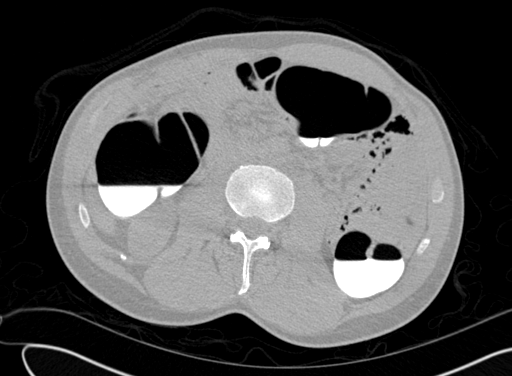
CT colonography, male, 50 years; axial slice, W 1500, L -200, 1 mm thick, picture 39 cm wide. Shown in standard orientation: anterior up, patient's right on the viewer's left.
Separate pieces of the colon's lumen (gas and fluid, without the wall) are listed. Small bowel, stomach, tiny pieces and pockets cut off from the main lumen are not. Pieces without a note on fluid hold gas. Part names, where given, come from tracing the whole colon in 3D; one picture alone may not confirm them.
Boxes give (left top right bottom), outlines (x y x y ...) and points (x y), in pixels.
Position: supine, as the fluid layers on the back side.
The slice lies about 7 cm above the top of the iliac crests. 4 separate pieces of colon lumen.
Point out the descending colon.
On the patient's left, (335 232 402 297), 3.1 cm wide, fluid fills about 65%, tagged bright, near 780 HU, up to 31 mm deep, fluid at (335 257 402 297).
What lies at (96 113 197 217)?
Ascending colon, 5.3 cm wide, about 25% fluid, tagged (800 HU), up to 27 mm deep, fluid at (99 183 180 217).
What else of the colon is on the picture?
Ascending colon, on the patient's right, outline (184 113 190 113 198 117 207 129 207 141 202 153 200 152 193 132 183 114), 1.1 cm wide.
Transverse colon, on the patient's left, outline (296 66 355 81 363 87 366 97 370 87 375 89 390 104 387 118 372 128 335 133 325 145 304 144 299 139 301 122 282 106 276 91 280 75), 4.8 cm wide, about 5% fluid, tagged (860 HU), up to 9 mm deep, fluid at (299 135 334 146).
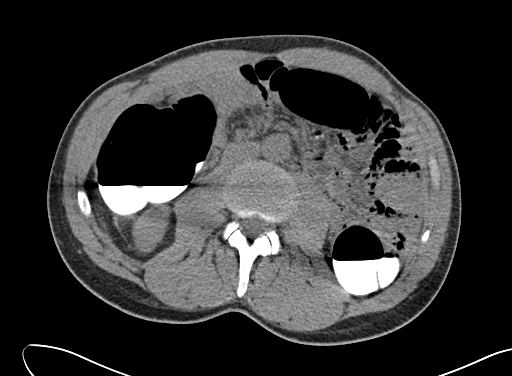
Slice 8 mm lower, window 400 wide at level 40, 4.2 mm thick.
The open lumen of the colon shows in 3 places.
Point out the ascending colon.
On the patient's right, (99 97 213 212), 6.1 cm wide, fluid fills about 20%, tagged bright, near 820 HU, up to 22 mm deep, fluid at (100 184 185 212).
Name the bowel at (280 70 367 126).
Transverse colon, 3.6 cm wide.
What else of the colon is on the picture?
Descending colon, on the patient's left, (333 228 390 293), 3.7 cm wide, 60% of it is fluid, contrast-tagged, about 790 HU, up to 29 mm deep, fluid at (333 256 390 293).
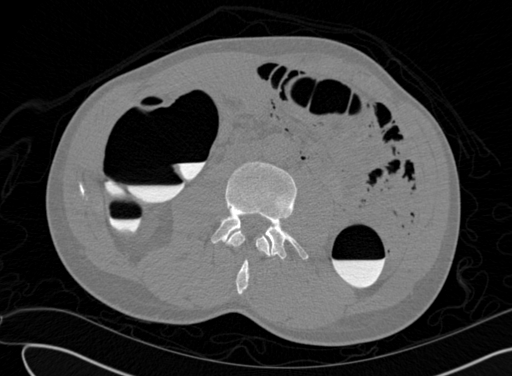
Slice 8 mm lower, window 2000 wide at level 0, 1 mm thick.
Colon lumen: 6 pieces.
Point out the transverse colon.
On the patient's left, (292 78 349 113), 2.4 cm wide; on the patient's left, (349 95 359 113), 0.7 cm wide.
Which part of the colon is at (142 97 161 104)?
Ascending colon, 0.6 cm wide.
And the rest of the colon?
Ascending colon, on the patient's right, (104 90 217 202), 5.1 cm wide, fluid fills about 15%, tagged (770 HU), up to 16 mm deep, fluid at (178 161 204 180), (106 180 120 195) and (125 182 184 202).
Cecum, on the patient's right, (109 203 140 235), 2.2 cm wide, fluid fills about 55%, tagged (770 HU), up to 15 mm deep, fluid at (109 216 140 235).
Descending colon, on the patient's left, (332 225 384 287), 4.0 cm wide, about 45% fluid, tagged bright, near 780 HU, up to 24 mm deep, fluid at (332 257 384 287).